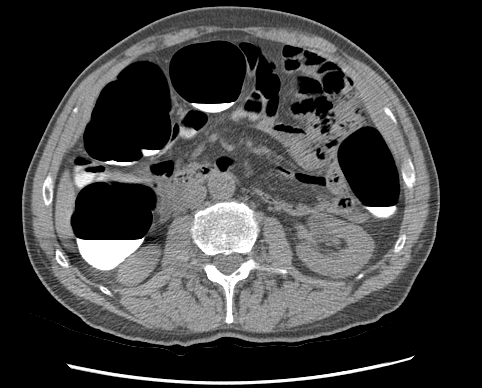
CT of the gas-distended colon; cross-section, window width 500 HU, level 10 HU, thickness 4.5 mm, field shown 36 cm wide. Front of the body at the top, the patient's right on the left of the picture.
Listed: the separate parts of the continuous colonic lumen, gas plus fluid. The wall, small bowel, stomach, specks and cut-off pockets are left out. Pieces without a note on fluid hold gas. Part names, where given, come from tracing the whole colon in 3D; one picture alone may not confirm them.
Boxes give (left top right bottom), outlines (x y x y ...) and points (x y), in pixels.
Patient supine: fluid settles along the back wall.
Height: about 5 cm above the top of the iliac crests. 5 separate pieces of colon lumen.
Ascending colon near the hepatic flexure, on the patient's right, at (72 183 151 268): 4.7 cm wide, fluid fills about 30%, tagged bright, near 1130 HU, up to 25 mm deep, fluid at (78 236 142 268). Transverse colon near the hepatic flexure, on the patient's right, at (85 63 169 164): 4.1 cm wide, a little fluid, contrast-tagged, about 1010 HU, up to 6 mm deep, fluid at (142 147 157 154). Hepatic flexure, on the patient's right, at (132 186 152 205): 0.7 cm wide. Transverse colon, near the midline, at (170 42 244 111): 4.7 cm wide, 5% of it is fluid, tagged bright, near 1260 HU, up to 8 mm deep, fluid at (192 101 233 111). Descending colon, on the patient's left, at (339 128 398 214): 3.6 cm wide, about 5% fluid, contrast-tagged, about 970 HU, up to 8 mm deep, fluid at (367 204 394 214).